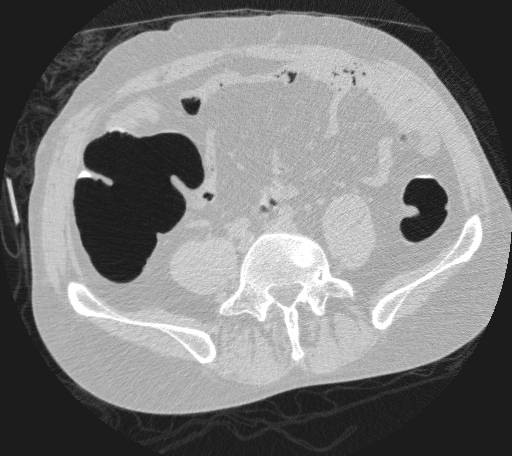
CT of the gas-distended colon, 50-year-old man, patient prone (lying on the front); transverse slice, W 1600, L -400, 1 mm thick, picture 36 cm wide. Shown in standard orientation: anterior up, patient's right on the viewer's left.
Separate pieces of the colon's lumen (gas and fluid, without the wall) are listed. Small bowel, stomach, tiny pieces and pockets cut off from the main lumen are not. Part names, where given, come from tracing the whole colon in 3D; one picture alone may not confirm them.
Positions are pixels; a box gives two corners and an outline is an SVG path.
The slice lies about 2 cm below the iliac crests. Colon lumen: 2 pieces.
1. Cecum near the ascending colon, on the patient's right: x1=74 y1=132 x2=203 y2=281; 5.5 cm wide; a little fluid, tagged bright, near 590 HU, up to 6 mm deep, fluid at x1=78 y1=171 x2=91 y2=179.
2. Sigmoid-descending junction, on the patient's left: x1=400 y1=179 x2=446 y2=241; 2.2 cm wide; gas-filled; some tagged residue lies along the wall.